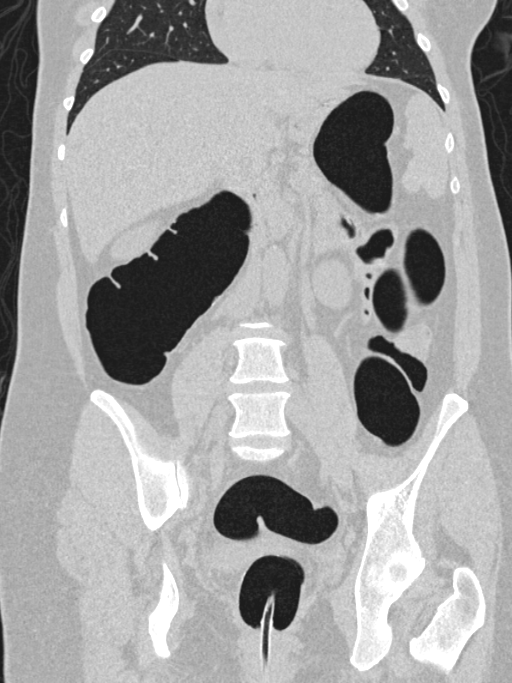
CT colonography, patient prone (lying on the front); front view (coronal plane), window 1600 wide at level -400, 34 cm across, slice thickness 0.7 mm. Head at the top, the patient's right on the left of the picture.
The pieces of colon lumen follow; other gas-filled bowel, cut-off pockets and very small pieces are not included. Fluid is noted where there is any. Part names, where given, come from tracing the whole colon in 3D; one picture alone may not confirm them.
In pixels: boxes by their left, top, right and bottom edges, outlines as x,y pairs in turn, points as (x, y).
The open lumen of the colon shows in 7 places.
Right colic (hepatic) flexure running into the ascending colon, on the patient's right, at outline (222,192,242,200,249,213,249,227,243,231,247,249,241,265,173,348,162,352,165,361,157,374,141,384,113,378,103,366,87,327,92,286,108,278,120,289,121,284,112,276,114,268,146,253,157,261,158,255,151,249,165,231,177,233,171,226,178,217,209,203): 5.4 cm wide. Sigmoid colon near the rectum, near the midline, at (l=214, t=476, r=337, b=543): 3.0 cm wide. Rectum, near the midline, at (l=240, t=556, r=302, b=629): 2.3 cm wide. Descending colon running into the splenic flexure, on the patient's left, at (l=314, t=91, r=392, b=211): 4.6 cm wide. Sigmoid-descending junction, on the patient's left, at (l=355, t=357, r=418, b=445): 3.8 cm wide. Transverse colon, on the patient's left, at (l=373, t=271, r=405, b=330): 2.0 cm wide. Descending colon, on the patient's left, at (l=405, t=230, r=444, b=302): 2.5 cm wide.